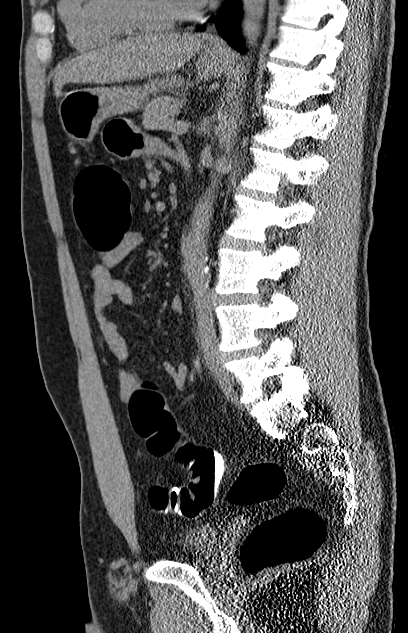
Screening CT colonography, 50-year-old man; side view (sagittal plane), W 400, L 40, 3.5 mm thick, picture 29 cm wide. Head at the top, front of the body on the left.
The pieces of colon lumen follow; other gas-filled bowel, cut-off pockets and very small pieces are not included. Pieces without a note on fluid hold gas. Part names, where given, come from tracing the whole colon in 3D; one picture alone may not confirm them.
Boxes give (left top right bottom), outlines (x y x y ...) and points (x y), in pixels.
Patient supine (face up): fluid settles along the posterior wall.
The plane lies 2 cm left of the midline. 6 separate pieces of colon lumen.
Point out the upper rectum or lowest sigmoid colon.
(230 465 284 503), 2.4 cm wide.
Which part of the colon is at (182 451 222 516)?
Sigmoid colon, 1.8 cm wide, 20% of it is fluid, tagged (1030 HU), up to 8 mm deep, fluid at (212 452 222 494).
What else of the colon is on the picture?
Transverse colon, (74 166 129 248), 3.8 cm wide.
Sigmoid colon, outline (139 391 154 393 161 398 161 409 168 414 175 431 172 443 160 452 152 450 148 442 163 428 158 427 147 435 142 435 137 432 133 425 130 403 133 395), 2.2 cm wide.
Sigmoid colon, (150 488 166 507), 1.0 cm wide.
Rectum, outline (299 511 316 518 323 528 321 540 314 549 303 558 285 559 247 569 242 561 243 548 247 547 247 541 258 527), 3.2 cm wide.